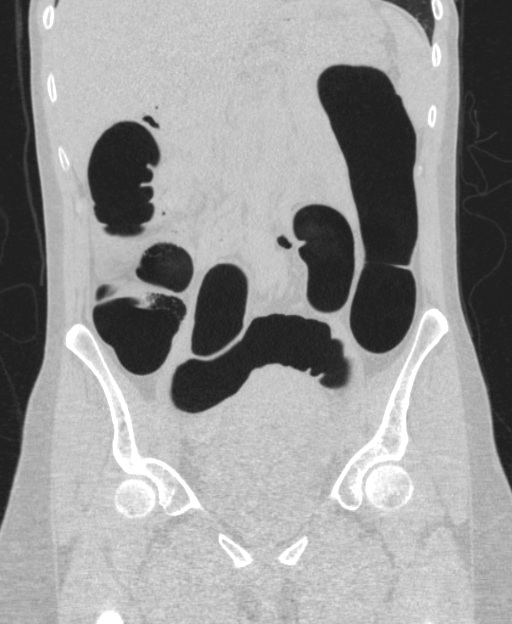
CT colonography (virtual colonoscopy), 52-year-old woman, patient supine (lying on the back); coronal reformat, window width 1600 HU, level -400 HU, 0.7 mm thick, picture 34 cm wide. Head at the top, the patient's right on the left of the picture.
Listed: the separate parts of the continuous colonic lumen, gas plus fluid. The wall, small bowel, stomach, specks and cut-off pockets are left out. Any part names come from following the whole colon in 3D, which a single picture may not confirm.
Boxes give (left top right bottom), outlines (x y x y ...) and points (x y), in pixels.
Colon lumen: 7 pieces.
Ascending colon near the right colic (hepatic) flexure, on the patient's right, at (89 122 158 234): 3.7 cm wide, filled with gas. Upper cecum or lowest ascending colon, on the patient's right, at outline (162 294 179 299 184 313 170 338 162 363 152 371 137 374 121 363 116 350 99 334 94 309 128 298 135 302 135 308 151 310): 3.8 cm wide, filled with gas. Upper cecum or lowest ascending colon, on the patient's right, at (137 244 191 291): 2.7 cm wide, filled with gas. Sigmoid colon, across the midline, at outline (274 314 315 320 329 328 329 337 340 344 346 364 340 385 326 385 322 382 326 373 312 375 310 366 302 370 272 361 254 366 235 392 207 408 188 411 175 403 172 388 178 367 189 360 219 358 242 340 252 321): 3.3 cm wide, gas only. Sigmoid colon, near the midline, at (192 264 246 354): 3.1 cm wide, gas-filled, no fluid. Sigmoid colon, on the patient's left, at (294 206 353 310): 3.1 cm wide, gas only. Descending colon near the sigmoid colon, on the patient's left, at outline (337 66 372 68 384 74 399 97 414 134 411 178 416 235 408 262 390 264 410 272 414 306 404 335 383 352 362 346 351 327 352 304 367 260 348 163 319 93 321 75): 4.8 cm wide, gas-filled, no fluid.